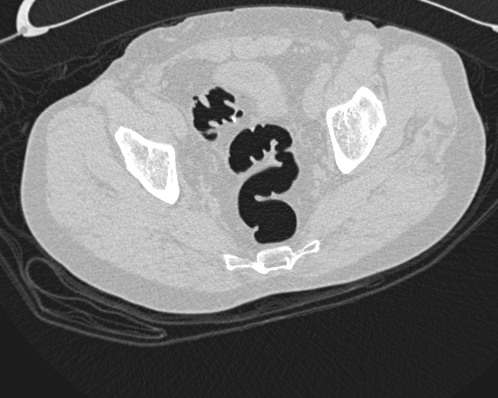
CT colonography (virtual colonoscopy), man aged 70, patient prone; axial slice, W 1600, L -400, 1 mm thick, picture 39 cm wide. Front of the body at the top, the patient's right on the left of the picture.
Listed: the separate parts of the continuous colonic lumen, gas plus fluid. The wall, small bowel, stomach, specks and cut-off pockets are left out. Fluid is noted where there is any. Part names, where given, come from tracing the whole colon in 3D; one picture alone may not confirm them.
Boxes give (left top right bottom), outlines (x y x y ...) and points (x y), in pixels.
The slice lies about 12 cm below the iliac crests. 2 separate pieces of colon lumen.
Sigmoid colon, near the midline, at outline (217 88 233 97 233 101 226 98 222 100 226 106 233 110 233 112 228 116 231 120 222 117 220 119 221 123 219 123 214 119 209 119 207 124 210 127 205 130 200 130 194 124 195 117 193 109 196 107 198 101 206 108 210 108 210 102 206 96 211 90 215 90): 1.3 cm wide. Sigmoid colon near the rectum, near the midline, at outline (258 125 277 126 288 133 291 142 283 151 292 155 297 168 287 189 253 195 257 202 281 201 293 211 294 230 289 237 278 241 258 241 255 233 259 226 247 224 239 211 239 195 244 183 256 174 282 166 283 162 276 158 278 141 274 137 270 139 269 149 262 148 263 155 259 159 249 155 251 164 244 170 235 171 229 162 235 138 246 129 253 133): 2.9 cm wide.